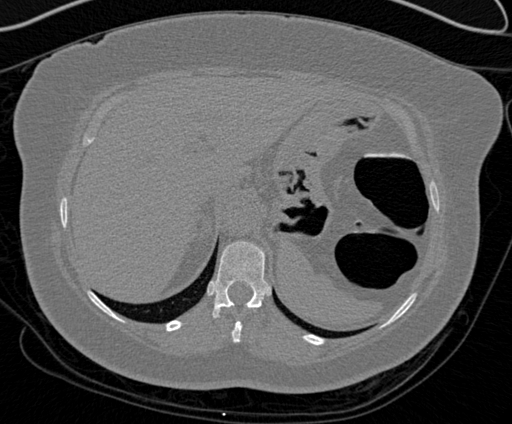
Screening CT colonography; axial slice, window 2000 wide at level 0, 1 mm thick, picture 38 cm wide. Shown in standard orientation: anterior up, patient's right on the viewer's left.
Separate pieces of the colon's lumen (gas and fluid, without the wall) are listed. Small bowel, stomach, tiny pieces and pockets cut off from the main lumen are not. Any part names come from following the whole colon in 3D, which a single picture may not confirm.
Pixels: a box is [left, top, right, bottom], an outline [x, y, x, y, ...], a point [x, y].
Patient prone (face down): fluid settles along the front wall.
The slice lies about 14 cm above the iliac crests. The open lumen of the colon shows in 2 places.
1. Descending colon, on the patient's left: [335, 233, 416, 288]; 4.0 cm wide; no fluid.
2. Transverse colon near the splenic flexure, on the patient's left: [354, 153, 428, 227]; 4.2 cm wide; 5% of it is fluid, tagged (410 HU), up to 5 mm deep, fluid at [364, 153, 408, 159].
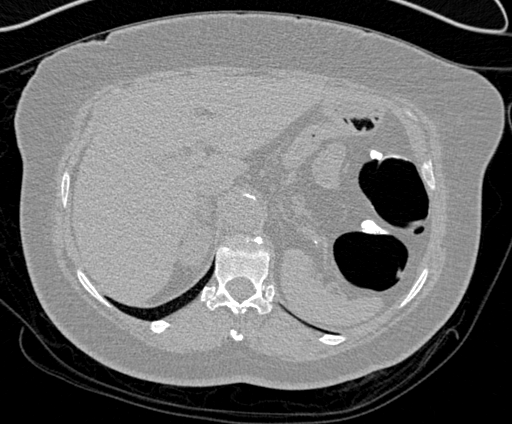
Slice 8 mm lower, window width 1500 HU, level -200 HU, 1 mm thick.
The open lumen of the colon shows in 2 places.
1. Descending colon, on the patient's left: [334, 221, 407, 290]; 4.4 cm wide; fluid fills about 5%, tagged bright, near 1090 HU, up to 11 mm deep, fluid at [361, 221, 388, 235].
2. Transverse colon near the splenic flexure, on the patient's left: [359, 150, 427, 226]; 4.1 cm wide; 5% of it is fluid, contrast-tagged, about 590 HU, fluid at [370, 150, 404, 162].
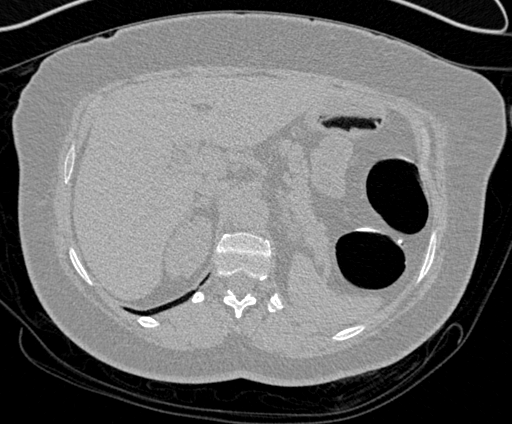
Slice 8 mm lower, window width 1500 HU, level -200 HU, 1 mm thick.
Colon lumen: 2 pieces.
1. Descending colon, on the patient's left: [336, 228, 404, 288]; 4.2 cm wide; under 5% fluid, contrast-tagged, about 540 HU, up to 4 mm deep, fluid at [358, 228, 379, 233].
2. Transverse colon, on the patient's left: [366, 160, 427, 233]; 3.9 cm wide; gas-filled, no fluid.